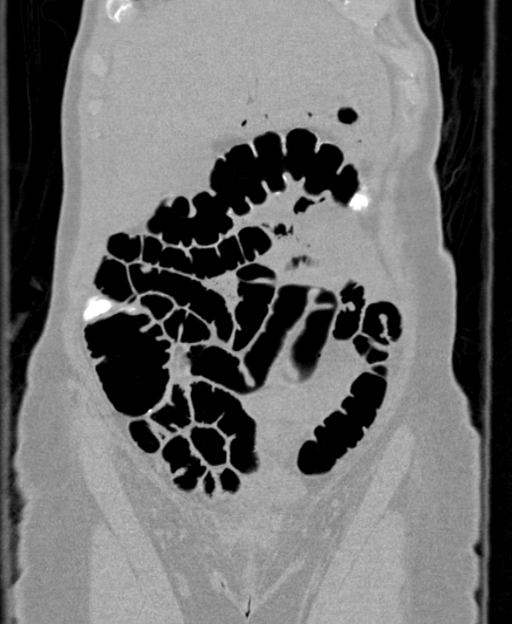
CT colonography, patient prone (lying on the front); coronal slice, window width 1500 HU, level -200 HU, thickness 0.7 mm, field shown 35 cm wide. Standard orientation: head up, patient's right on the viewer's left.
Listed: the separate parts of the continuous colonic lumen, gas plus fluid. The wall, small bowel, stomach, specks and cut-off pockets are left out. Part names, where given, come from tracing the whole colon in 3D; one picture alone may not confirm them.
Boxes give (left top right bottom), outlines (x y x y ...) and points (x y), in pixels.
The open lumen of the colon shows in 4 places.
Cecum, on the patient's right, at outline (93 297 98 297 100 300 107 301 111 303 111 306 103 313 89 317 84 316 84 310 87 307 89 301): 1.1 cm wide, fluid-filled, almost no gas, contrast-tagged, about 940 HU. Cecum, on the patient's right, at (85 313 169 415): 4.2 cm wide, gas-filled, no fluid. Transverse colon, across the midline, at outline (295 129 312 133 315 153 322 143 339 150 335 173 352 167 357 183 352 195 364 192 366 205 355 209 350 197 344 203 329 189 309 192 303 175 295 179 284 171 282 189 261 181 262 202 245 196 248 210 239 214 227 208 231 226 213 243 194 238 187 246 181 240 168 243 162 231 150 230 160 206 170 208 182 197 190 219 197 213 198 194 215 197 212 172 235 146 247 145 255 158 253 142 270 132 286 152 287 136): 2.9 cm wide, a little fluid, tagged bright, near 960 HU, fluid at (349 196 369 209). Sigmoid colon, on the patient's left, at outline (364 372 385 382 372 422 361 426 362 436 354 446 346 446 328 470 305 473 298 465 302 446 307 441 318 442 315 430 318 426 325 427 324 420 332 413 338 411 347 415 342 403 347 397 355 396 351 392 352 385): 2.2 cm wide, no fluid.